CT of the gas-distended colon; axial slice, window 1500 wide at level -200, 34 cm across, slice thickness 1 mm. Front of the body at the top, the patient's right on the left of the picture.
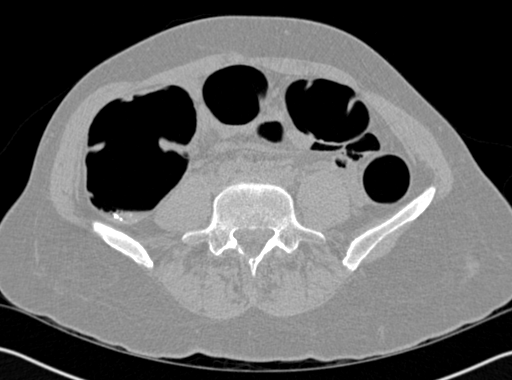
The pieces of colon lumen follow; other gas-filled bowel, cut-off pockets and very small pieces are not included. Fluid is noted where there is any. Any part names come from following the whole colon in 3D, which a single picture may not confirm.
In pixels: boxes by their left, top, right and bottom edges, outlines as x,y pairs in turn, points as (x, y).
The fluid lies against the back wall of the bowel, so the patient is supine (face up).
The slice lies about 1 cm below the iliac crests. 4 separate pieces of colon lumen.
1. Stretch from the ascending colon to the cecum, on the patient's right: (l=86, t=86, r=195, b=224); 5.0 cm wide; a little fluid, untagged (60 HU), up to 10 mm deep, fluid at (l=125, t=210, r=142, b=224).
2. Transverse colon, near the midline: (l=203, t=65, r=266, b=124); 3.5 cm wide.
3. Transverse colon, on the patient's left: (l=286, t=79, r=368, b=141); 3.3 cm wide.
4. Junction of the sigmoid and descending colon, on the patient's left: (l=363, t=155, r=408, b=202); 3.0 cm wide.
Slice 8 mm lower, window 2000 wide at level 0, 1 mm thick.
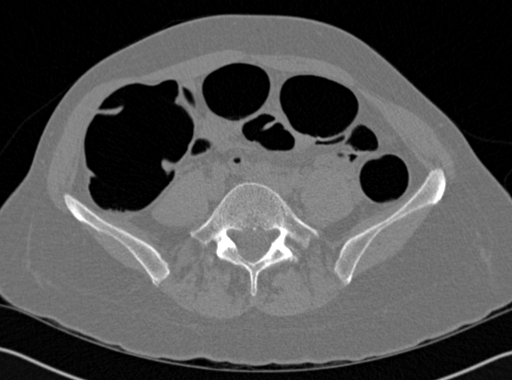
The open lumen of the colon shows in 4 places.
1. Cecum near the ascending colon, on the patient's right: (l=85, t=80, r=192, b=210); 4.9 cm wide.
2. Transverse colon, near the midline: (l=203, t=64, r=269, b=119); 3.5 cm wide.
3. Transverse colon, on the patient's left: (l=280, t=76, r=357, b=136); 3.8 cm wide.
4. Junction of the sigmoid and descending colon, on the patient's left: (l=360, t=155, r=407, b=201); 2.7 cm wide.
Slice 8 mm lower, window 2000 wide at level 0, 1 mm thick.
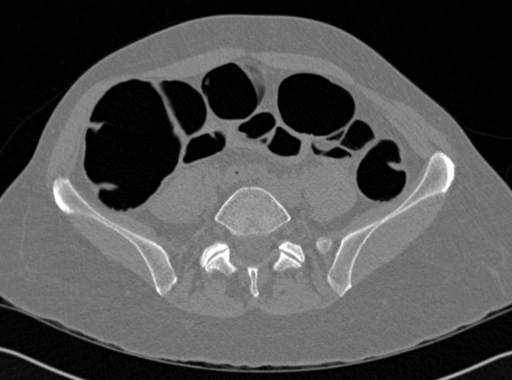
The open lumen of the colon shows in 5 places.
1. Cecum-ascending junction, on the patient's right: (l=84, t=80, r=179, b=209); 5.3 cm wide.
2. Cecum near the ascending colon, on the patient's right: outline (164,81,185,83,200,95,205,108,205,116,200,127,191,133,186,132,176,116,163,88); 2.0 cm wide.
3. Transverse colon, near the midline: (l=202, t=63, r=256, b=118); 3.1 cm wide.
4. Transverse colon, on the patient's left: (l=278, t=74, r=353, b=134); 3.9 cm wide.
5. Junction of the sigmoid and descending colon, on the patient's left: (l=357, t=141, r=404, b=200); 2.4 cm wide.